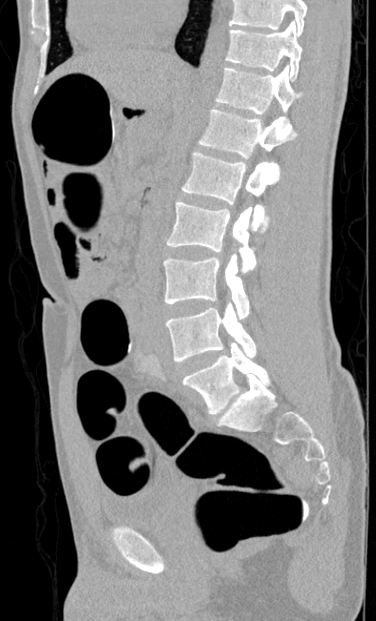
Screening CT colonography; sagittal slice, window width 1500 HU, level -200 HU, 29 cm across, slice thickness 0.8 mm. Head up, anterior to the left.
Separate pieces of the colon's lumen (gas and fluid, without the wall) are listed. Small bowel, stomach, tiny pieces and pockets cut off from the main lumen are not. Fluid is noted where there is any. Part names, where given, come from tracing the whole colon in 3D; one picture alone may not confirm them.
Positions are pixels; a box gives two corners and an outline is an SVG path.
Position: supine (lying on the back), as the fluid layers on the posterior side.
The plane lies 1 cm left of the midline. The open lumen of the colon shows in 8 places.
Transverse colon at x1=32 y1=74 x2=114 y2=164: 5.7 cm wide. Transverse colon at x1=63 y1=173 x2=100 y2=227: 2.6 cm wide. Sigmoid colon at x1=77 y1=370 x2=125 y2=439: 3.1 cm wide. Sigmoid colon at x1=81 y1=299 x2=128 y2=365: 3.6 cm wide. Sigmoid colon at x1=96 y1=437 x2=148 y2=495: 2.5 cm wide. Sigmoid colon at outline M152 392L174 402L193 431L173 454H169L161 447L145 426L139 412L140 399L143 395Z: 2.9 cm wide. Upper rectum or lowest sigmoid colon at outline M201 433L230 436L247 443L265 457L281 487L263 490L217 482L226 477L223 472L208 477L186 474L178 467L177 458Z: 3.2 cm wide. Rectum near the sigmoid colon at x1=196 y1=491 x2=308 y2=551: 3.9 cm wide, under 5% fluid, tagged (540 HU), up to 8 mm deep, fluid at x1=299 y1=498 x2=308 y2=522.